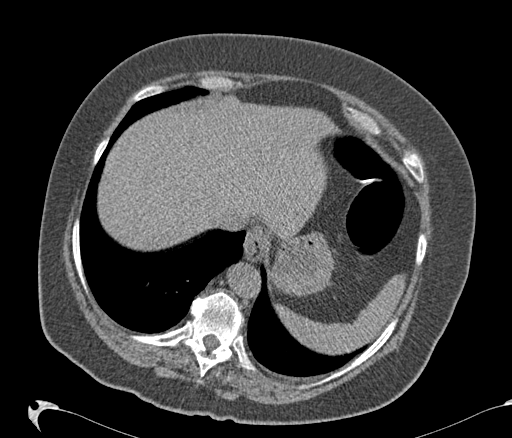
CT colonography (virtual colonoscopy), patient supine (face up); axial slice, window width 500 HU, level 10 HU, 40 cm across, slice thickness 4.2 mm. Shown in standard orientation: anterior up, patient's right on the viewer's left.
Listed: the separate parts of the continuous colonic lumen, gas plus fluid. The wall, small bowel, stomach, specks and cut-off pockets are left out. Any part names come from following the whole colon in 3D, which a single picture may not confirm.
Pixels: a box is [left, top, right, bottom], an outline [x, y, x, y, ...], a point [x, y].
Level: about 19 cm above the top of the iliac crests. One piece of colon lumen.
Splenic flexure running into the transverse colon, on the patient's left, at outline [346, 140, 356, 141, 370, 151, 392, 174, 401, 195, 400, 217, 393, 232, 382, 245, 371, 251, 367, 250, 377, 246, 358, 245, 352, 240, 348, 215, 364, 188, 373, 183, 383, 183, 385, 178, 381, 175, 359, 177, 344, 164, 337, 148]: 3.8 cm wide, gas-filled; some tagged residue lies along the wall.